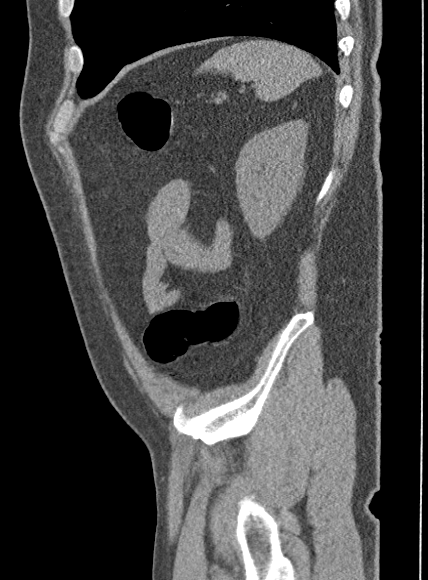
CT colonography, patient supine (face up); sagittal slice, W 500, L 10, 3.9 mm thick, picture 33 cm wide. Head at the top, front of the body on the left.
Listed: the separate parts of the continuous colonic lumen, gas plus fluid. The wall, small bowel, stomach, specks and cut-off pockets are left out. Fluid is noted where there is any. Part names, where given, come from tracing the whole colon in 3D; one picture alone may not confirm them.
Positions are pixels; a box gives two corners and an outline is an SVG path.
The plane lies 10 cm left of the midline. Colon lumen: 2 pieces.
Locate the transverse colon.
x1=119 y1=94 x2=169 y2=149, 3.3 cm wide.
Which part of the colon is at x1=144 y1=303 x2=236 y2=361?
Sigmoid-descending junction, 2.7 cm wide.